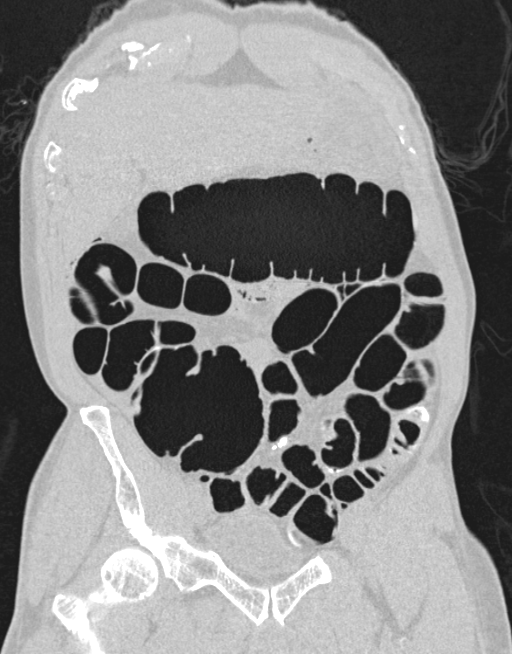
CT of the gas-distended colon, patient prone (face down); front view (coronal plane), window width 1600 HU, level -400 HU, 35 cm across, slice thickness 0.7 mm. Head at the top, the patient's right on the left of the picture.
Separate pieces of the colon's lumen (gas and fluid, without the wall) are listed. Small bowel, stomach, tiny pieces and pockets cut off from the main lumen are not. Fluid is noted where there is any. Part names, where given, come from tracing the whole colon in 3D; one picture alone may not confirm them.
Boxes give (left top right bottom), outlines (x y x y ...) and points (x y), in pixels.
Colon lumen: 7 pieces.
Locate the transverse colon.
Across the midline, (138 173 413 282), 6.0 cm wide.
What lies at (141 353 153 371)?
Cecum near the ascending colon, 0.5 cm wide.
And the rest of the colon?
Cecum, on the patient's right, (134 345 263 473), 5.0 cm wide.
Sigmoid colon, on the patient's left, outline (311 495 318 495 322 498 325 504 323 509 324 513 334 522 336 521 330 533 330 540 326 542 321 542 307 535 294 521 297 511), 2.0 cm wide.
Sigmoid colon, on the patient's left, (333 476 362 501), 1.6 cm wide.
Sigmoid colon, on the patient's left, (354 470 373 487), 0.5 cm wide.
Sigmoid colon near the descending colon, on the patient's left, (399 420 418 444), 1.0 cm wide.